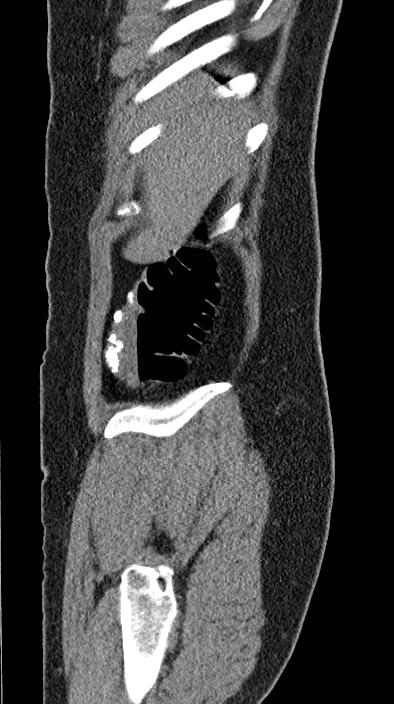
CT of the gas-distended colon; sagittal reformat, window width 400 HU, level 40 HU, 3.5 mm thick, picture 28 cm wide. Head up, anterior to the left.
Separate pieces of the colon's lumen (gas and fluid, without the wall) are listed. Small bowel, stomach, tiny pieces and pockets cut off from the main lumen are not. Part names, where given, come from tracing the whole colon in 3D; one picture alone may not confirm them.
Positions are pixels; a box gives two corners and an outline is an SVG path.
Position: prone (face down), as the fluid layers on the anterior side.
The plane lies 11 cm right of the midline. The open lumen of the colon shows in one place.
| Part | Place | Width | Content |
| --- | --- | --- | --- |
| cecum | outline M182 250L202 252L211 260L216 299L203 296L212 312H199L209 318L210 325L204 328L194 320L189 322L202 332L201 338L183 332L196 343L193 352L180 347L179 353L173 348L149 354L179 359L184 371L176 378L140 375L129 382L112 371L105 358L115 313L128 304L127 293L141 284L150 292L155 290L153 284L140 278L146 267L161 264L173 278L176 274L168 265L173 257L193 273L194 268L178 256Z | 4.1 cm | fluid fills about 25%, up to 30 mm deep, fluid at x1=140 y1=268 x2=149 y2=283 and x1=105 y1=287 x2=147 y2=382 |